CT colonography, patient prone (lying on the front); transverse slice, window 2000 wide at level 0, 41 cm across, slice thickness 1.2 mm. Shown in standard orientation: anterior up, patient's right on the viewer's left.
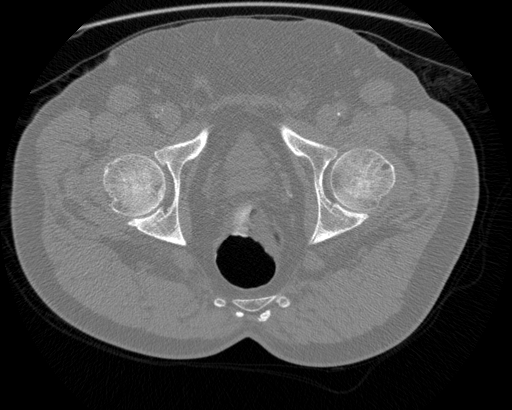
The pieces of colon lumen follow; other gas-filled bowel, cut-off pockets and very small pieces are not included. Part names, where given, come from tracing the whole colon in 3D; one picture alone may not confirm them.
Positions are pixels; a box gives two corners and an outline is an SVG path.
The slice lies about 14 cm below the iliac crests. Colon lumen: one piece.
1. Rectum, near the midline: x1=216 y1=236 x2=274 y2=287; 3.8 cm wide; gas-filled; some tagged residue lies along the wall.